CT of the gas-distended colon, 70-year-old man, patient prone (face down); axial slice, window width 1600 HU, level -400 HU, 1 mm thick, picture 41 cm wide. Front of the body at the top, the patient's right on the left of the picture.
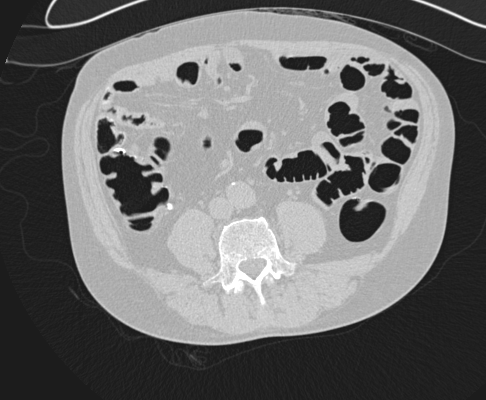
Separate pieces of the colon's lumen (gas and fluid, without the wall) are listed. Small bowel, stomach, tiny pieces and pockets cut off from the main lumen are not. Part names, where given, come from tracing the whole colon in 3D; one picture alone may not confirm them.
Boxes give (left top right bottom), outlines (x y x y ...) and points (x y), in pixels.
Level: about 1 cm above the iliac crests. Colon lumen: 4 pieces.
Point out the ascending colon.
Ascending colon near the cecum, on the patient's right, outline (120 152 141 166 151 167 140 172 143 177 153 174 161 176 161 181 150 182 149 191 154 196 165 188 167 198 160 201 153 209 130 214 121 211 122 204 114 196 115 189 106 182 116 178 117 172 111 171 106 174 100 166 103 157 115 158 121 154), 2.8 cm wide, gas, with bright residue at its wall; on the patient's right, (131 217 152 230), 1.0 cm wide, gas only.
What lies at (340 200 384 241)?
Descending colon, 2.5 cm wide, gas-filled, no fluid.
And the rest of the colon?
Cecum, on the patient's right, (155 138 168 158), 1.0 cm wide, filled with gas.
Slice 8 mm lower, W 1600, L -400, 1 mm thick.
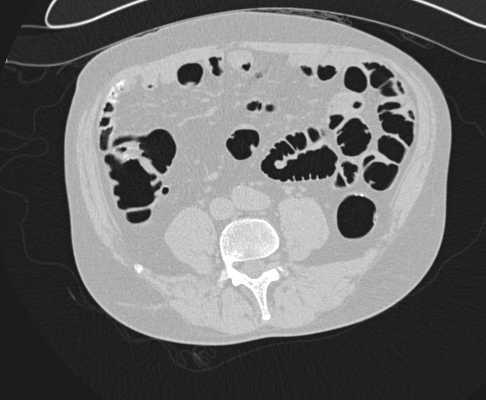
Colon lumen: 4 pieces.
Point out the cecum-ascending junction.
On the patient's right, outline (107 155 112 156 120 165 130 160 137 160 149 175 155 176 149 181 149 184 152 187 159 182 160 184 152 194 152 201 146 205 119 207 120 197 114 193 115 186 119 182 111 177 112 168 105 160), 2.8 cm wide, gas-filled, no fluid; ascending colon near the cecum, on the patient's right, (127 210 149 222), 1.0 cm wide, no fluid; cecum near the ascending colon, on the patient's right, outline (155 130 166 131 175 146 174 154 170 163 165 165 166 169 163 172 159 171 153 165 152 160 149 157 142 155 145 150 140 147 141 142 139 138 146 137), 2.5 cm wide, no fluid.
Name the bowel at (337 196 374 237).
Descending colon near the sigmoid colon, 2.9 cm wide, filled with gas.
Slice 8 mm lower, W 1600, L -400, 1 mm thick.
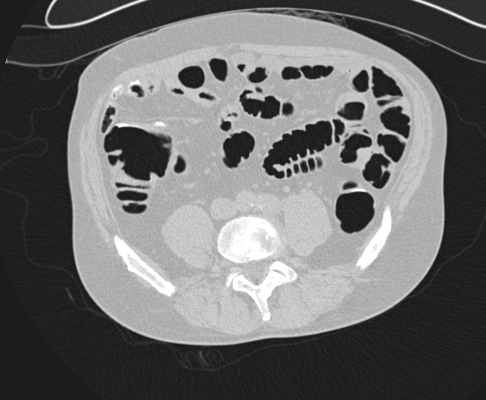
4 separate pieces of colon lumen.
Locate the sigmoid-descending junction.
On the patient's left, (336 192 373 232), 3.0 cm wide, gas, with bright residue at its wall.
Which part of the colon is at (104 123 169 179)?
Cecum near the ascending colon, 3.4 cm wide, under 5% fluid, contrast-tagged, about 710 HU, up to 4 mm deep, fluid at (117 123 127 127).
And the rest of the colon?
Cecum-ascending junction, on the patient's right, (117 191 146 200), 0.8 cm wide, no fluid.
Ascending colon near the cecum, on the patient's right, (123 204 145 212), 0.8 cm wide, gas only.